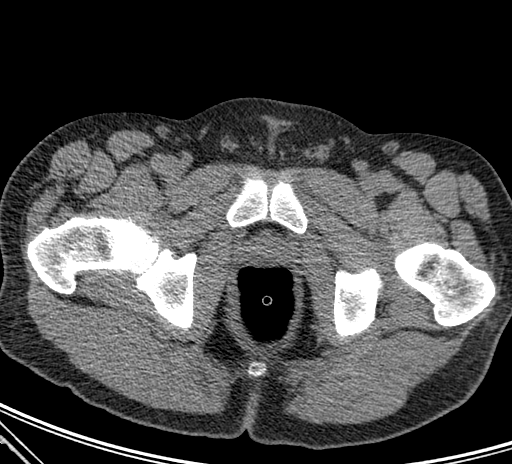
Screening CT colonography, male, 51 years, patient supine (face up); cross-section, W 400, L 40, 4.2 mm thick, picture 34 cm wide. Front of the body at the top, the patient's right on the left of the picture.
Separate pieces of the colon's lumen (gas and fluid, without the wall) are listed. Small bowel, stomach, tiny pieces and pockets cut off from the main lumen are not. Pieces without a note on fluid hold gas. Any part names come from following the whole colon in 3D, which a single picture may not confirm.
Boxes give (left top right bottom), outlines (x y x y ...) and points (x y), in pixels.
The slice lies about 18 cm below the top of the iliac crests. One piece of colon lumen.
| Part | Side | Place | Width |
| --- | --- | --- | --- |
| rectum | near the midline | (240 269 291 334) | 3.2 cm |